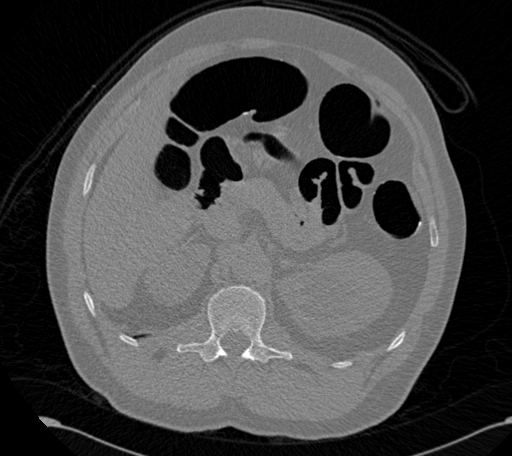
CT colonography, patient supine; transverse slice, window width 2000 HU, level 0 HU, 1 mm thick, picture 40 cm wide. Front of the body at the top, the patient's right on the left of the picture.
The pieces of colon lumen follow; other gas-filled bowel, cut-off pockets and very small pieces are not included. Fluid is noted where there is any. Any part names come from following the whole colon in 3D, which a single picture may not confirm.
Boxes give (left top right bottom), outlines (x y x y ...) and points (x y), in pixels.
The slice lies about 11 cm above the top of the iliac crests. 5 separate pieces of colon lumen.
Loop of colon, on the patient's right, at (155 145 189 189): 2.5 cm wide. Loop of colon, on the patient's right, at outline (170 118 175 119 197 135 197 138 192 144 186 145 184 143 180 143 169 136 167 133 167 125): 1.4 cm wide. Loop of colon, across the midline, at (171 57 306 130): 4.3 cm wide. Loop of colon, on the patient's left, at (319 84 389 157): 4.0 cm wide. Loop of colon, on the patient's left, at (373 181 419 237): 3.1 cm wide.